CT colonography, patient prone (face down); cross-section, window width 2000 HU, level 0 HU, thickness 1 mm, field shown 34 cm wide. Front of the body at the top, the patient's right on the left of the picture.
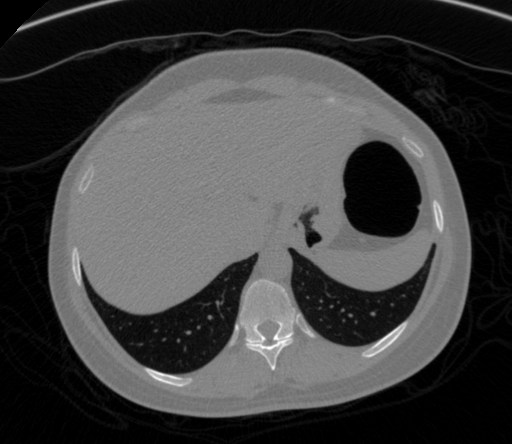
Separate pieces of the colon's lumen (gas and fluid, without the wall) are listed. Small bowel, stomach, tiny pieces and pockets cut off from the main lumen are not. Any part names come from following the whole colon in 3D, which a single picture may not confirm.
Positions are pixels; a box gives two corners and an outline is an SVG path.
The slice lies about 17 cm above the top of the iliac crests. The open lumen of the colon shows in one place.
1. Splenic flexure, on the patient's left: x1=344 y1=142 x2=420 y2=236; 4.8 cm wide; gas only.